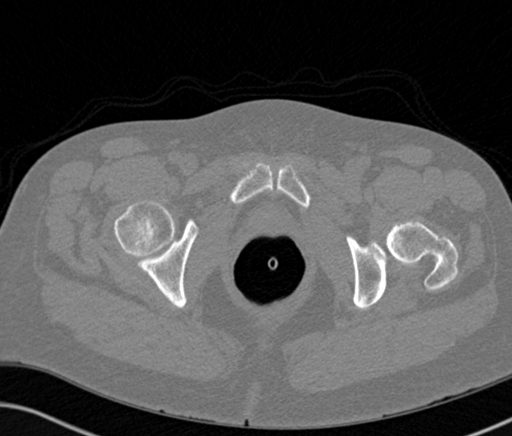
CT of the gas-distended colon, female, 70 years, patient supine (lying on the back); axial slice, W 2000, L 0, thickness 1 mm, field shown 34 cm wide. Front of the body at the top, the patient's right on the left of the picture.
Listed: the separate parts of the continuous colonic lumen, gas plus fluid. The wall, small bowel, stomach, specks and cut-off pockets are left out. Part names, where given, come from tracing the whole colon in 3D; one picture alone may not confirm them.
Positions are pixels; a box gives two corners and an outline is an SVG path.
Level: about 15 cm below the top of the iliac crests. Colon lumen: one piece.
Rectum, near the midline, at x1=234 y1=237 x2=304 y2=303: 4.1 cm wide, no fluid.